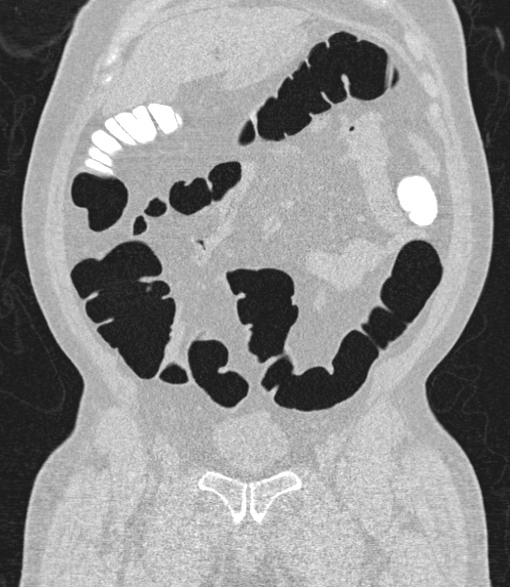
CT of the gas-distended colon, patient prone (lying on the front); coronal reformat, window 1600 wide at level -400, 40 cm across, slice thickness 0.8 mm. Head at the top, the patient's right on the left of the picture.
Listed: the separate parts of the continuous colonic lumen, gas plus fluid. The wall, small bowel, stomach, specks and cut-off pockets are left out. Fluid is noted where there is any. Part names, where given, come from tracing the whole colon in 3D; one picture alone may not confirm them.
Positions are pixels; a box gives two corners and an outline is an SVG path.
The open lumen of the colon shows in 9 places.
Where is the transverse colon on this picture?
On the patient's right, x1=72 y1=173 x2=126 y2=231, 3.1 cm wide; near the midline, x1=240 y1=121 x2=254 y2=143, 0.9 cm wide; on the patient's left, outline M341 32L355 37L356 42L366 41L383 49L386 63L382 93L369 99L352 95L349 78L342 73V100L334 102L321 90V97L330 107L318 113L309 112L310 120L301 129L292 134L284 131L277 140L260 135L258 112L267 100L278 97L284 81L292 80L303 62L308 69L311 67L309 56L315 46L324 43L329 48V39Z, 3.3 cm wide.
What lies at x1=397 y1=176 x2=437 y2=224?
Descending colon, 2.7 cm wide, filled with fluid, contrast-tagged, about 1030 HU.
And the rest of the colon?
Cecum, on the patient's right, outline M130 242L147 246L161 268L157 275H144L136 280L147 284L163 282L169 290L160 298H171L174 303L162 358L154 375L148 378L139 376L119 348L111 346L98 331L115 319L108 317L95 322L88 315L86 304L100 291L96 289L81 297L71 277L72 270L83 260L100 261L117 246Z, 4.4 cm wide.
Hepatic flexure, on the patient's right, outline M151 103L169 107L177 115L179 122L172 130L166 132L158 129L150 139L135 140L133 143L118 139L120 147L108 154L110 163L104 165L110 169V173L86 165L88 160L93 159L90 150L98 148L92 136L97 131L108 130L105 124L107 120L121 113H131L134 109Z, 2.5 cm wide, fluid-filled, almost no gas, tagged bright, near 1020 HU.
Sigmoid colon, on the patient's right, outline M211 340L222 344L227 351L226 362L217 368V373H236L247 384L245 395L233 406H224L216 402L193 376L189 349L195 341Z, 2.6 cm wide.
Sigmoid colon, near the midline, outline M265 268L280 270L290 278L293 288L290 304L296 306L297 316L288 328L282 351L261 362L249 345L254 325L242 323L238 312V301L245 298L246 293L235 294L227 274L237 269L257 271Z, 3.6 cm wide.
Sigmoid colon, on the patient's left, outline M413 241L425 242L434 249L441 266L440 279L413 319L404 323L401 333L385 346H375L377 356L357 389L347 398L320 409L303 410L276 402L279 385L268 389L262 384L273 364L285 358L291 364L292 375L300 376L317 367L332 375V363L344 338L352 331L368 337L363 325L369 323L374 308L392 311L381 298L383 285L392 276L400 251Z, 3.7 cm wide.